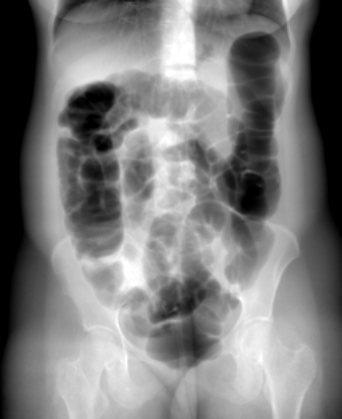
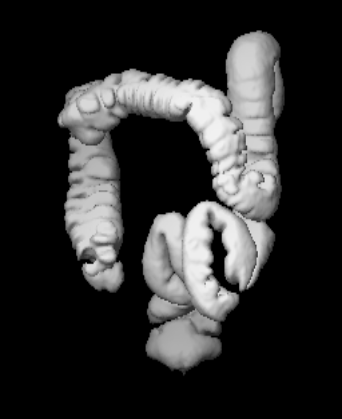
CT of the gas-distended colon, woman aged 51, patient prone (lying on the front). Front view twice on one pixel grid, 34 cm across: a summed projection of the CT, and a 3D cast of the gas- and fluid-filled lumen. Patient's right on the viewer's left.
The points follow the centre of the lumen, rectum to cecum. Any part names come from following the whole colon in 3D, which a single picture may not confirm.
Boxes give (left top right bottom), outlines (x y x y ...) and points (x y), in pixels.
Rectum: (188 365), (192 340), (170 312), (160 312).
Rectosigmoid region: (160 312), (181 296), (174 289).
Sigmoid colon: (174 289), (157 258), (168 226), (184 255), (205 283), (226 302), (208 300), (198 265), (198 225), (225 221), (239 254), (233 272).
Junction of the sigmoid and descending colon: (233 272), (250 261), (252 232), (247 225).
Descending colon: (247 225), (247 190), (246 158), (259 122), (262 87), (255 70).
Left colic (splenic) flexure: (255 70), (254 46), (250 76).
Transverse colon: (250 76), (250 114), (253 154), (261 191), (245 200), (228 167), (218 129), (196 100), (161 97), (124 93), (92 113), (73 119).
Hepatic flexure: (73 119), (91 96), (92 108).
Ascending colon: (92 108), (91 141), (97 175), (98 206).
Cecum-ascending junction: (98 206), (98 234).
Cecum: (98 234), (103 268), (109 274).
Centerline length 169 cm. It holds 1,620 mL of gas and 30 mL of fluid. The lumen is widest in the cecum-ascending junction (4.3 cm). Above the top of the iliac crests, the splenic flexure rises 17 cm and the hepatic flexure 13 cm.